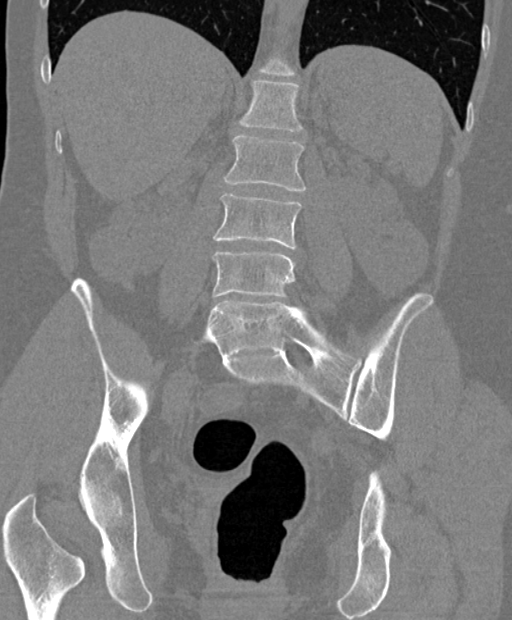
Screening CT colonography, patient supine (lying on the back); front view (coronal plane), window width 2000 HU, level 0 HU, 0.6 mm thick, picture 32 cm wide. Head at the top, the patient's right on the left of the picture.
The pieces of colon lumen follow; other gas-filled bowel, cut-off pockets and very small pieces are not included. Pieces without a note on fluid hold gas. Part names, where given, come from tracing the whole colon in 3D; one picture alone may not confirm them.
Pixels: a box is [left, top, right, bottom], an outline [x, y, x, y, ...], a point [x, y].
The open lumen of the colon shows in 2 places.
Upper rectum or lowest sigmoid colon, near the midline, at [194, 420, 254, 470]: 3.1 cm wide. Rectum, near the midline, at [218, 443, 304, 581]: 4.0 cm wide.